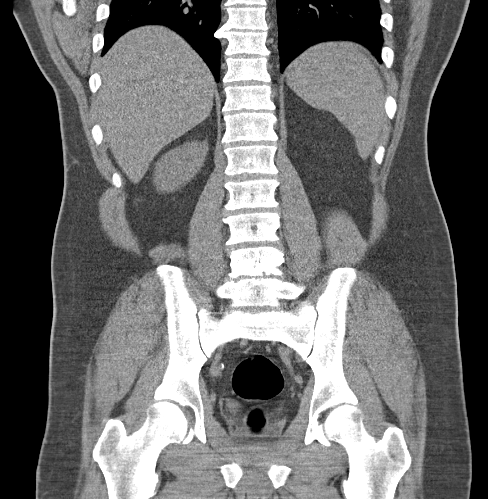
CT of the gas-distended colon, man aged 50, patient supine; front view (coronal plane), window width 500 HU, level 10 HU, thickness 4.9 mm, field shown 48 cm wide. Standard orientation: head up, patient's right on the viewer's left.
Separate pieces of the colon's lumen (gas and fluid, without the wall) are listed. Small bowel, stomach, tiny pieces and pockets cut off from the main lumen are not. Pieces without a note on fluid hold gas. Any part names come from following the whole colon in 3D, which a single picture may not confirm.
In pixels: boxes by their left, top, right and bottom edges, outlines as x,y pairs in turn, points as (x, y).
The open lumen of the colon shows in 2 places.
Rectosigmoid region, near the midline, at (l=233, t=356, r=282, b=398): 3.4 cm wide. Rectum, near the midline, at (l=251, t=415, r=263, b=424): 0.8 cm wide.